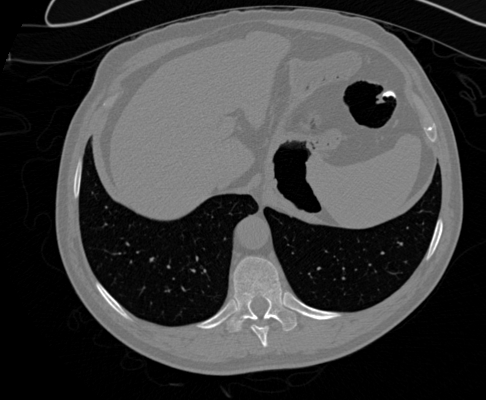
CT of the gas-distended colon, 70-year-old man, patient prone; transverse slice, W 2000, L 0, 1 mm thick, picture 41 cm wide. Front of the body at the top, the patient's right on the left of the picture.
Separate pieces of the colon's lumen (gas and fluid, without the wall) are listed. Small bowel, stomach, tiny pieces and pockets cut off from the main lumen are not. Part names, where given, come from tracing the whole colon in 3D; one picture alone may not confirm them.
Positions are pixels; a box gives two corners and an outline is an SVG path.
Level: about 17 cm above the top of the iliac crests. The open lumen of the colon shows in one place.
1. Splenic flexure, on the patient's left: x1=344 y1=81 x2=395 y2=127; 2.4 cm wide; about 5% fluid, tagged (1090 HU), up to 8 mm deep, fluid at x1=382 y1=90 x2=394 y2=98.
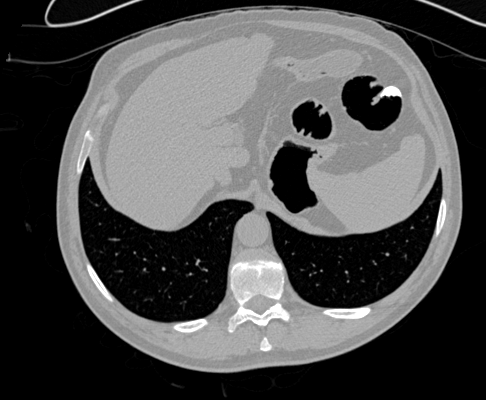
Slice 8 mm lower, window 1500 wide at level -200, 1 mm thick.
The open lumen of the colon shows in one place.
1. Splenic flexure, on the patient's left: x1=342 y1=76 x2=400 y2=129; 2.4 cm wide; 10% of it is fluid, tagged bright, near 1230 HU, up to 11 mm deep, fluid at x1=381 y1=86 x2=400 y2=98.
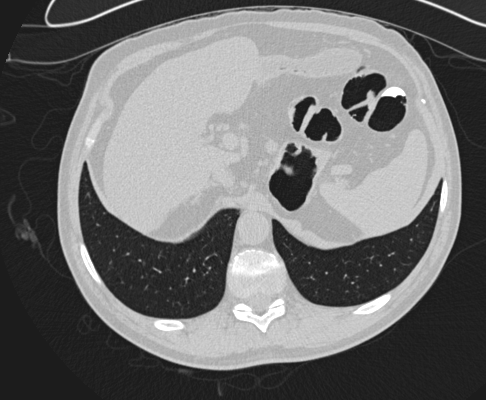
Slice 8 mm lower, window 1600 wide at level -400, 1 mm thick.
3 separate pieces of colon lumen.
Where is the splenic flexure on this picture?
Splenic flexure running into the transverse colon, on the patient's left, outline M371 74L381 75L385 85L376 94L370 88L366 92L364 99L345 108L342 104V99L347 83L353 78H363Z, 1.9 cm wide, gas-filled, no fluid; on the patient's left, x1=350 y1=106 x2=367 y2=120, 0.7 cm wide, gas-filled, no fluid; on the patient's left, x1=369 y1=87 x2=405 y2=130, 2.3 cm wide, 15% of it is fluid, contrast-tagged, about 1200 HU, up to 9 mm deep, fluid at x1=383 y1=87 x2=404 y2=97.